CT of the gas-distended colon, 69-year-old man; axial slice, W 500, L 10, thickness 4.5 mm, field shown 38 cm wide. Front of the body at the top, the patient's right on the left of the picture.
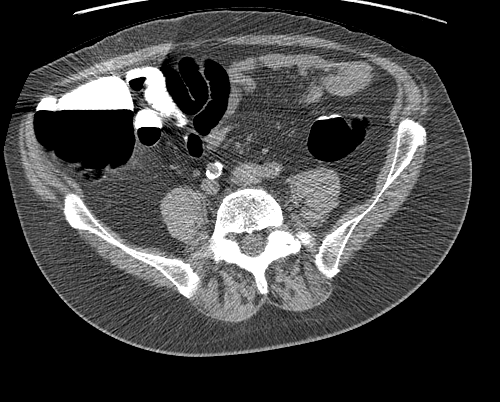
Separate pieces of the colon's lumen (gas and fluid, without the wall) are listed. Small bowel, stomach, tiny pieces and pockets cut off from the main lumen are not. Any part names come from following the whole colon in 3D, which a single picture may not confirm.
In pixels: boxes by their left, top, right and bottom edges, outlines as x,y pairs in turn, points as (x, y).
Position: prone, as the fluid layers on the front side.
The slice lies about 3 cm below the top of the iliac crests. 3 separate pieces of colon lumen.
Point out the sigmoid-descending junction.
On the patient's left, (l=309, t=119, r=354, b=160), 3.0 cm wide, gas, with bright residue at its wall; on the patient's left, (l=354, t=123, r=362, b=139), 0.5 cm wide, gas only.
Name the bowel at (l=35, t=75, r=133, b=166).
Stretch from the ascending colon to the cecum, 5.5 cm wide, about 35% fluid, contrast-tagged, about 1530 HU, up to 30 mm deep, fluid at (l=36, t=75, r=133, b=113).